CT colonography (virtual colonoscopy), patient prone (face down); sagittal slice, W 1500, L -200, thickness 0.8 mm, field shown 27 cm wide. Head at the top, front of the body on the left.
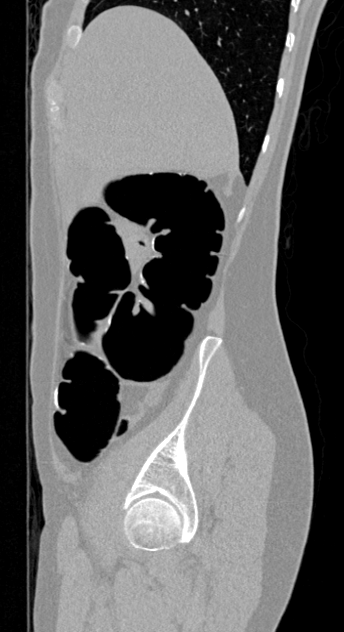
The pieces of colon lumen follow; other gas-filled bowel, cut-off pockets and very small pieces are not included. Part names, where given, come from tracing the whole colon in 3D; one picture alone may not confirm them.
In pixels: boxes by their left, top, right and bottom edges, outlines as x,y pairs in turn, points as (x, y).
The plane lies 9 cm right of the midline. 3 separate pieces of colon lumen.
| Part | Place | Width | Content |
| --- | --- | --- | --- |
| transverse colon | (l=54, t=351, r=119, b=461) | 4.0 cm | gas-filled; some tagged residue lies along the wall |
| transverse colon | outline (93,207,107,215,109,220,104,222,112,225,120,238,130,280,123,289,108,291,116,294,116,298,106,316,94,320,94,329,83,336,77,329,72,304,78,283,85,280,70,269,68,231,81,210) | 4.2 cm | no fluid |
| right colic (hepatic) flexure running into the ascending colon | outline (155,173,204,181,203,191,213,194,222,211,223,228,214,230,221,236,219,250,209,251,217,263,213,274,204,276,211,282,208,296,197,308,180,304,193,320,179,358,155,379,134,380,110,364,102,340,125,293,134,295,133,317,140,305,153,317,156,313,139,286,150,288,143,268,163,256,155,240,171,229,153,233,155,217,143,224,120,214,107,203,105,189,128,176) | 5.1 cm | gas, with bright residue at its wall |